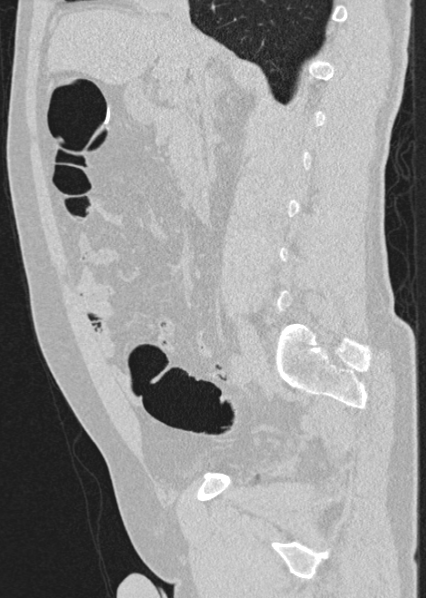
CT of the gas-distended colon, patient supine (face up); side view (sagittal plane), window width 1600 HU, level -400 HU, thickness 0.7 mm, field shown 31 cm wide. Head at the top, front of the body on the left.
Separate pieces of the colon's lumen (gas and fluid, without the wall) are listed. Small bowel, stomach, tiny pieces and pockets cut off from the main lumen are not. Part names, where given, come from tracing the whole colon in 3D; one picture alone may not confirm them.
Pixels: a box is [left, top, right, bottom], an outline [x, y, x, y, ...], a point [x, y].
The plane lies 3 cm right of the midline. The open lumen of the colon shows in 3 places.
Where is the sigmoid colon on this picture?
Outline [141, 345, 157, 347, 167, 361, 149, 380, 150, 384, 177, 367, 195, 381, 213, 384, 220, 391, 219, 403, 228, 403, 233, 415, 230, 424, 220, 427, 226, 429, 218, 433, 194, 431, 170, 426, 154, 417, 145, 408, 143, 395, 133, 390, 129, 357], 3.7 cm wide, filled with gas.
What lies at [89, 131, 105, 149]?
Transverse colon, 0.6 cm wide, gas only.
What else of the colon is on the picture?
Transverse colon, [48, 79, 109, 150], 3.8 cm wide, a little fluid, contrast-tagged, about 740 HU, up to 5 mm deep, fluid at [103, 112, 109, 121].